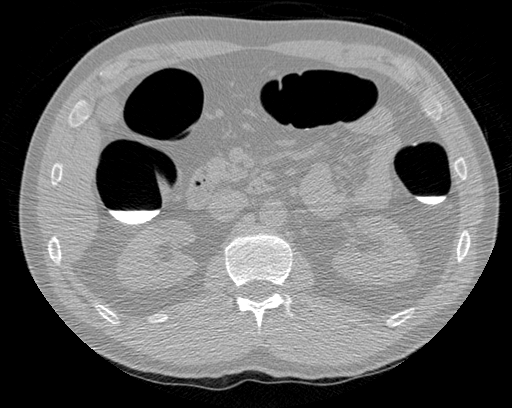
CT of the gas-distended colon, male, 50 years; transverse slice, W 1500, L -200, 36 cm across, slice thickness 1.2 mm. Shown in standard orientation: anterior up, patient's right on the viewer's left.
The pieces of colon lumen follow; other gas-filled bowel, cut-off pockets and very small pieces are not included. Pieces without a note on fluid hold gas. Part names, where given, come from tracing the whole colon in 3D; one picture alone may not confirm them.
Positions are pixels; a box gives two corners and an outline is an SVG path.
The fluid lies against the posterior wall of the bowel, so the patient is supine (face up).
The slice lies about 10 cm above the top of the iliac crests. Colon lumen: 4 pieces.
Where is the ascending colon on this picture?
On the patient's right, x1=97 y1=140 x2=175 y2=223, 4.1 cm wide, fluid fills about 10%, contrast-tagged, about 1680 HU, up to 11 mm deep, fluid at x1=109 y1=208 x2=158 y2=223.
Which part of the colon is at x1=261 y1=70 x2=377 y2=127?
Transverse colon, 3.8 cm wide.
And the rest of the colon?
Transverse colon, on the patient's right, x1=124 y1=69 x2=202 y2=139, 4.5 cm wide.
Descending colon, on the patient's left, x1=394 y1=142 x2=450 y2=203, 3.4 cm wide, 10% of it is fluid, tagged bright, near 1550 HU, up to 7 mm deep, fluid at x1=417 y1=194 x2=444 y2=203.